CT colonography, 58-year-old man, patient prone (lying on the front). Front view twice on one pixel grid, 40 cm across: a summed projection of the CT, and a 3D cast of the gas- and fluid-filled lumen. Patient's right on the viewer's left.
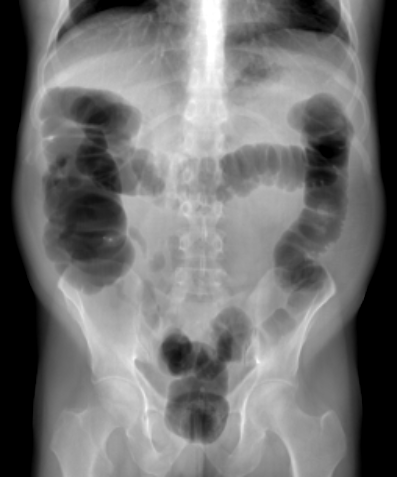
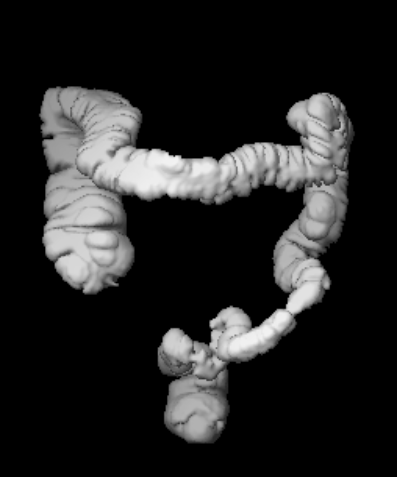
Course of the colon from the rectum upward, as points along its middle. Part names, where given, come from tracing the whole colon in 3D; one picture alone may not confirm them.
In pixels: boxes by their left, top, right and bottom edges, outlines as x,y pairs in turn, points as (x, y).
Rectum: (210, 433) to (200, 399) to (200, 363) to (186, 357).
Rectosigmoid region: (186, 357) to (173, 351) to (185, 352).
Sigmoid colon: (185, 352) to (215, 366) to (222, 329) to (238, 332) to (233, 351) to (268, 335) to (295, 308) to (308, 294).
Junction of the sigmoid and descending colon: (308, 294) to (312, 274) to (292, 269) to (292, 255).
Descending colon: (292, 255) to (317, 234) to (329, 200) to (326, 177) to (333, 146) to (326, 130).
Splenic flexure: (326, 130) to (316, 110) to (321, 143).
Transverse colon: (321, 143) to (307, 167) to (268, 161) to (237, 169) to (201, 180) to (171, 171) to (142, 175) to (111, 169) to (110, 138) to (102, 117).
Right colic (hepatic) flexure: (102, 117) to (80, 105) to (72, 132).
Ascending colon: (72, 132) to (85, 164) to (84, 198).
Cecum-ascending junction: (84, 198) to (87, 221).
Cecum: (87, 221) to (68, 246) to (60, 249).
Centerline length 141 cm. It holds 1,950 mL of gas and 100 mL of fluid. The largest share of the fluid, 60 mL, is in the transverse colon. The lumen is widest in the ascending colon (4.8 cm). The splenic flexure is 15 cm and the hepatic flexure 15 cm above the iliac crests.